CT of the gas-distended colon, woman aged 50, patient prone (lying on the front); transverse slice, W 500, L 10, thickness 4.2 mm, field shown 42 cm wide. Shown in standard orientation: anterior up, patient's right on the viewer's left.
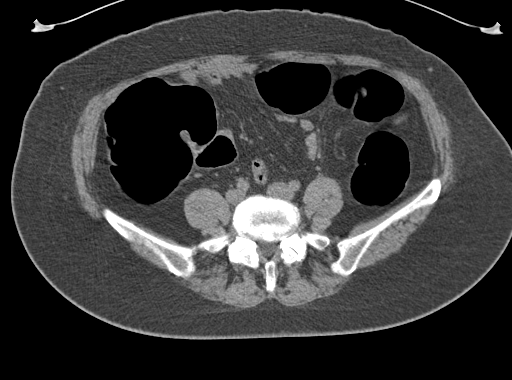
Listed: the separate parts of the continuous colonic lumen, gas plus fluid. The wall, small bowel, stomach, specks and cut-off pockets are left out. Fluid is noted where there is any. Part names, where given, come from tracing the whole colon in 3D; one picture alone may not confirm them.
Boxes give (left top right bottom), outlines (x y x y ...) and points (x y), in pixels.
The slice lies about 2 cm below the top of the iliac crests. 5 separate pieces of colon lumen.
Cecum near the ascending colon, on the patient's right, at (106 79 215 201): 5.6 cm wide. Sigmoid colon, on the patient's left, at (257 64 328 112): 3.9 cm wide. Sigmoid colon, on the patient's left, at (337 78 352 104): 1.1 cm wide. Sigmoid-descending junction, on the patient's left, at (352 133 408 203): 3.4 cm wide. Sigmoid colon, on the patient's left, at (355 71 402 119): 2.8 cm wide.